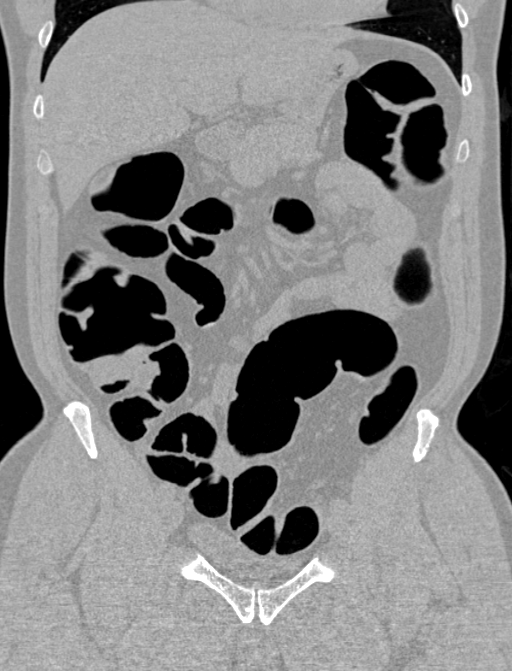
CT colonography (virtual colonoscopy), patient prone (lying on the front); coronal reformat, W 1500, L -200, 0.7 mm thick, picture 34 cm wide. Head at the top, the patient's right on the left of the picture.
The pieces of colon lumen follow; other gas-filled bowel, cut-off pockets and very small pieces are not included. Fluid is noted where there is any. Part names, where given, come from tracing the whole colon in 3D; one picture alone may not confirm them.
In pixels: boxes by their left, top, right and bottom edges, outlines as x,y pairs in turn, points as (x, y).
The open lumen of the colon shows in 10 places.
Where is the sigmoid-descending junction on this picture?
On the patient's left, outline (405,366,411,367,414,372,416,384,412,398,398,421,387,433,375,441,364,442,360,436,360,423,364,417,370,416,368,407,370,402,375,396,385,392,392,382,394,373), 2.1 cm wide.
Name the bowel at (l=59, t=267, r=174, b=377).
Cecum, 4.4 cm wide, fluid fills about 15%, not tagged, about 40 HU, fluid at (l=91, t=342, r=154, b=377).
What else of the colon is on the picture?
Transverse colon near the right colic (hepatic) flexure, on the patient's right, (l=92, t=152, r=183, b=219), 4.1 cm wide.
Sigmoid colon, near the midline, outline (339,310,367,313,389,326,396,343,390,362,372,374,362,375,344,370,342,360,335,359,336,370,326,386,305,399,294,396,298,415,285,444,268,452,241,453,229,440,228,418,230,406,239,395,236,387,240,372,252,349,268,341,272,331,290,320), 4.8 cm wide.
Sigmoid colon, near the midline, outline (254,466,271,467,276,476,275,487,261,509,234,529,231,524,233,483,235,478), 2.4 cm wide.
Sigmoid colon, near the midline, outline (268,517,273,519,273,544,267,552,259,553,245,544,241,537), 1.6 cm wide.
Sigmoid colon, on the patient's left, (l=276, t=507, r=317, b=553), 2.2 cm wide.
Left colic (splenic) flexure running into the transverse colon, on the patient's left, outline (390,60,414,67,434,90,432,95,394,103,376,89,362,86,382,111,398,116,392,132,384,136,392,140,390,150,380,157,392,166,389,177,395,183,393,187,367,165,349,156,344,136,348,84,359,82,372,67), 2.8 cm wide.
Descending colon, on the patient's left, (l=393, t=255, r=430, b=300), 2.2 cm wide, a trace of fluid.
Descending colon near the left colic (splenic) flexure, on the patient's left, (l=402, t=105, r=445, b=181), 2.7 cm wide.